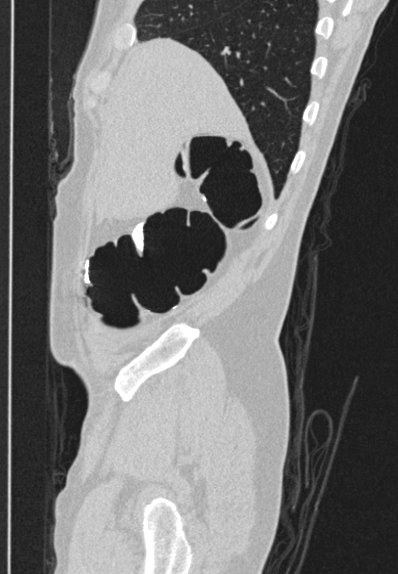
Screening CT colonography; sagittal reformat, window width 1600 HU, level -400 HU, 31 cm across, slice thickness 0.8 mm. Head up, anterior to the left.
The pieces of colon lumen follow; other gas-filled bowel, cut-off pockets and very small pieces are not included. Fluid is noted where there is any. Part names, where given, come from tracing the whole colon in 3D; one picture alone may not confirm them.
Boxes give (left top right bottom), outlines (x y x y ...) and points (x y), in pixels.
Patient prone (face down): fluid settles along the front wall.
The plane lies 12 cm right of the midline. The open lumen of the colon shows in 3 places.
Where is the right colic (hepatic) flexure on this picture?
(176 154 184 175), 0.5 cm wide; right colic (hepatic) flexure running into the ascending colon, (190 136 260 227), 4.0 cm wide.
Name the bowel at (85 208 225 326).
Stretch from the ascending colon to the cecum, 4.8 cm wide, under 5% fluid, contrast-tagged, about 2030 HU, up to 11 mm deep, fluid at (132 223 145 249) and (85 261 91 282).